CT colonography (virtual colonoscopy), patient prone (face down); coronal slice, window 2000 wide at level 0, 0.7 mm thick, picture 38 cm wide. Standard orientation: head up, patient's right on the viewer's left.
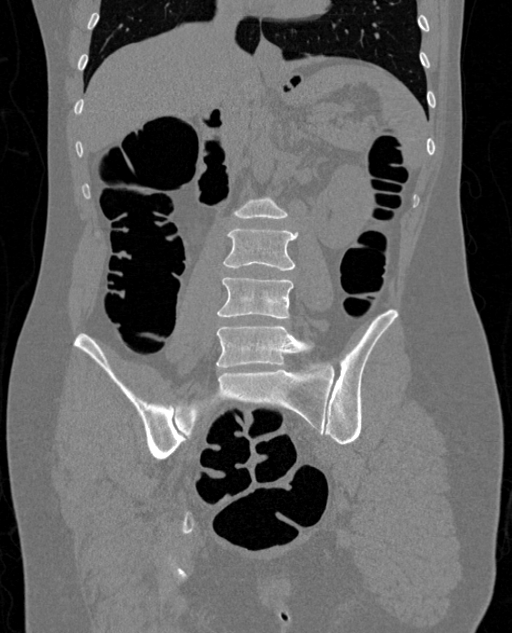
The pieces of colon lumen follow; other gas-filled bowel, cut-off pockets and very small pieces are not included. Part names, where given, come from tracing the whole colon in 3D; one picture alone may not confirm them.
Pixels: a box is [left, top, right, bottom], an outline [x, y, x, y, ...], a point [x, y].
The open lumen of the colon shows in 12 places.
1. Ascending colon near the cecum, on the patient's right: [100, 189, 184, 352]; 3.8 cm wide; gas-filled, no fluid.
2. Transverse colon near the right colic (hepatic) flexure, on the patient's right: [101, 116, 197, 189]; 4.7 cm wide; no fluid.
3. Sigmoid colon, near the midline: outline [228, 412, 232, 413, 241, 427, 241, 430, 234, 430, 233, 435, 248, 441, 249, 455, 246, 461, 236, 462, 233, 466, 236, 469, 245, 468, 250, 482, 241, 491, 234, 494, 226, 492, 216, 502, 210, 503, 199, 494, 197, 482, 203, 472, 211, 479, 223, 479, 226, 473, 222, 469, 203, 466, 200, 459, 207, 449, 215, 452, 221, 449, 220, 444, 208, 442, 207, 437, 217, 419]; 1.9 cm wide; no fluid.
4. Rectum near the sigmoid colon, across the midline: outline [304, 466, 320, 471, 327, 486, 324, 509, 316, 522, 301, 525, 276, 510, 274, 516, 295, 528, 297, 534, 283, 544, 259, 549, 234, 544, 215, 531, 215, 517, 227, 506, 258, 488, 290, 491, 296, 472]; 3.8 cm wide; gas only.
5. Sigmoid colon, near the midline: [249, 410, 281, 437]; 1.6 cm wide; filled with gas.
6. Sigmoid colon, near the midline: [255, 435, 295, 481]; 2.0 cm wide; gas only.
7. Descending colon, on the patient's left: [341, 231, 385, 293]; 3.1 cm wide; gas-filled, no fluid.
8. Descending colon near the sigmoid colon, on the patient's left: [344, 298, 369, 315]; 1.3 cm wide; gas-filled, no fluid.
9. Descending colon near the splenic flexure, on the patient's left: [369, 136, 407, 182]; 1.8 cm wide; filled with gas.
10. Descending colon, on the patient's left: [372, 180, 400, 191]; 0.7 cm wide; gas only.
11. Descending colon, on the patient's left: [374, 208, 392, 219]; 0.8 cm wide; filled with gas.
12. Descending colon, on the patient's left: [376, 194, 400, 207]; 1.0 cm wide; no fluid.